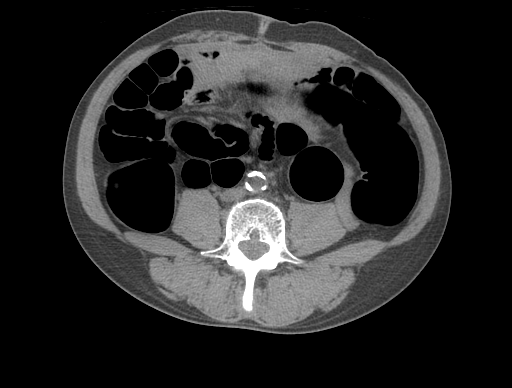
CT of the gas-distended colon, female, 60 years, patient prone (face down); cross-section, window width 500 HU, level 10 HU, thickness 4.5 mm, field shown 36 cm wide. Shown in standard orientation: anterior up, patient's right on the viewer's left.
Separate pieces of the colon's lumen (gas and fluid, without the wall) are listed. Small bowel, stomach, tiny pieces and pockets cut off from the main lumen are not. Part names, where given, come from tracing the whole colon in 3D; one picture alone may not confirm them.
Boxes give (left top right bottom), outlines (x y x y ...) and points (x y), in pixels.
Level: about 2 cm above the iliac crests. The open lumen of the colon shows in 3 places.
1. Loop of colon, on the patient's right: (109 162 172 231); 3.9 cm wide; no fluid.
2. Loop of colon, on the patient's left: (291 148 342 199); 3.5 cm wide; gas-filled, no fluid.
3. Loop of colon, on the patient's left: outline (325 88 346 96 355 106 360 104 371 110 402 131 412 145 416 190 410 207 399 219 384 222 356 213 353 191 359 182 370 181 364 176 369 171 362 168 344 122 334 120 318 107 317 94); 3.7 cm wide; no fluid.